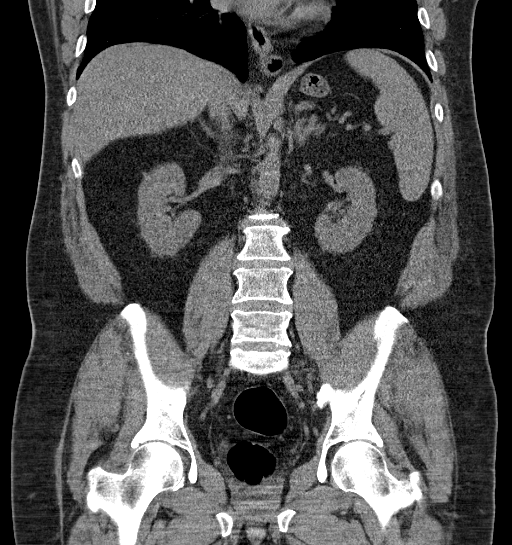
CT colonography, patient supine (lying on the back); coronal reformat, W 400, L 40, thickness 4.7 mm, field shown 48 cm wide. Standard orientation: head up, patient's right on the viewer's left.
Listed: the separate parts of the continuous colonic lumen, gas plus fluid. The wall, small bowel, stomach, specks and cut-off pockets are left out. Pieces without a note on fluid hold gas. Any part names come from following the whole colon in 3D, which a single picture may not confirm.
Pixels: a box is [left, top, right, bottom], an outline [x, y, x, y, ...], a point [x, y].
The open lumen of the colon shows in 2 places.
1. Rectum, near the midline: [229, 444, 272, 478]; 2.6 cm wide.
2. Upper rectum or lowest sigmoid colon, near the midline: [235, 388, 285, 434]; 3.8 cm wide.